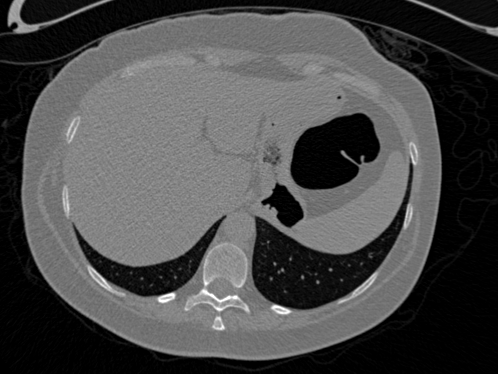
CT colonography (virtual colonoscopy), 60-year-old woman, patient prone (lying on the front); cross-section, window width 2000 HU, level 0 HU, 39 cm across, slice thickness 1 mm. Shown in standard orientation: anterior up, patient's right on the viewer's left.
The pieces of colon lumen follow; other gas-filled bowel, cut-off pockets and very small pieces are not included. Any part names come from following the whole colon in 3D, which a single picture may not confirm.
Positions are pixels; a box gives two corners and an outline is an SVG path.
The slice lies about 19 cm above the iliac crests. Colon lumen: one piece.
| Part | Side | Place | Width | Content |
| --- | --- | --- | --- | --- |
| left colic (splenic) flexure | on the patient's left | x1=291 y1=114 x2=379 y2=188 | 3.9 cm | gas only |
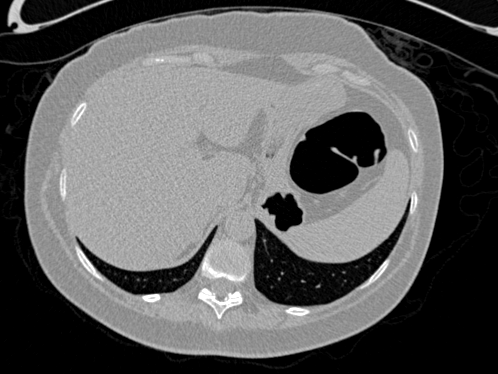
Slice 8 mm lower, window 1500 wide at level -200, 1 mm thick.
The open lumen of the colon shows in one place.
| Part | Side | Place | Width | Content |
| --- | --- | --- | --- | --- |
| left colic (splenic) flexure | on the patient's left | outline M351 112L365 113L378 125L385 148L382 158L379 161L381 149L377 147L372 152L373 163L362 166L355 154L350 157L330 146L333 153L354 164L355 177L321 193L299 186L290 173L298 144L306 140L310 129Z | 3.7 cm | filled with gas |
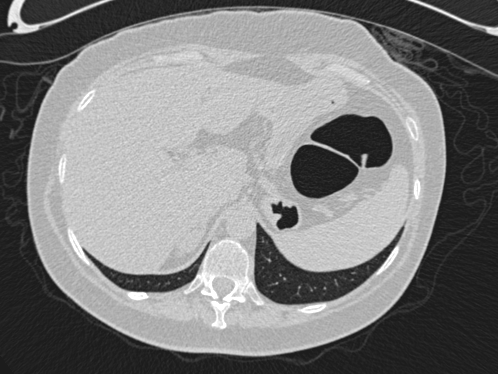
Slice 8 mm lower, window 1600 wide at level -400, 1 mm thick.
Colon lumen: 2 pieces.
| Part | Side | Place | Width | Content |
| --- | --- | --- | --- | --- |
| left colic (splenic) flexure | on the patient's left | x1=291 y1=145 x2=357 y2=197 | 3.9 cm | filled with gas |
| left colic (splenic) flexure running into the transverse colon | on the patient's left | outline M344 115L374 117L382 122L391 143L390 155L385 162L366 166L368 154L364 152L360 155L359 165L349 154L312 139L311 135L315 130Z | 3.1 cm | no fluid |